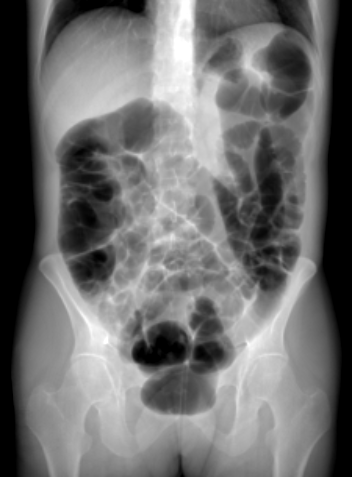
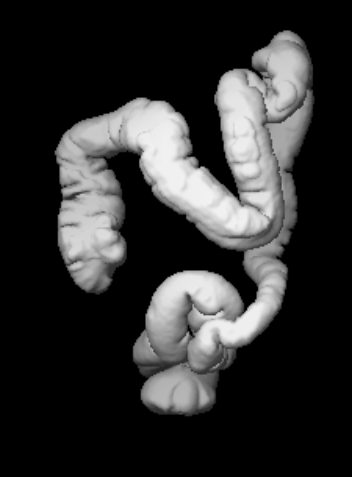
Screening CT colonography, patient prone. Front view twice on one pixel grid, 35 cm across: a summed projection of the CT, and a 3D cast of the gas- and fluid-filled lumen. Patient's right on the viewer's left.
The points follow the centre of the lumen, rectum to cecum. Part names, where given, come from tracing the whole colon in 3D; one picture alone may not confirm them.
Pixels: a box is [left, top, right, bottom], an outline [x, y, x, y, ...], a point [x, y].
Rectum: [188, 405] to [186, 378] to [164, 352] to [159, 344].
Upper rectum or lowest sigmoid colon: [159, 344] to [172, 346] to [166, 318].
Sigmoid colon: [166, 318] to [184, 286] to [221, 292] to [220, 317] to [201, 310] to [210, 337] to [219, 359] to [202, 356] to [218, 331] to [252, 321] to [268, 296].
Junction of the sigmoid and descending colon: [268, 296] to [271, 277] to [256, 266] to [262, 249].
Descending colon: [262, 249] to [278, 214] to [272, 175] to [282, 138] to [292, 103] to [287, 68].
Left colic (splenic) flexure: [287, 68] to [283, 54] to [291, 81].
Transverse colon: [291, 81] to [273, 106] to [239, 91] to [233, 105] to [246, 142] to [258, 178] to [267, 217] to [235, 229] to [205, 206] to [176, 180] to [165, 143] to [143, 126] to [130, 126].
Right colic (hepatic) flexure: [130, 126] to [95, 137] to [78, 162].
Ascending colon: [78, 162] to [96, 196].
Cecum-ascending junction: [96, 196] to [85, 228].
Cecum: [85, 228] to [89, 260].
The colon measures 163 cm along its middle. Gas 2,130 mL, fluid 80 mL. The largest share of the fluid, 60 mL, is in the transverse colon. Widest in the cecum-ascending junction, 4.7 cm. Above the top of the iliac crests, the splenic flexure rises 20 cm and the hepatic flexure 11 cm.